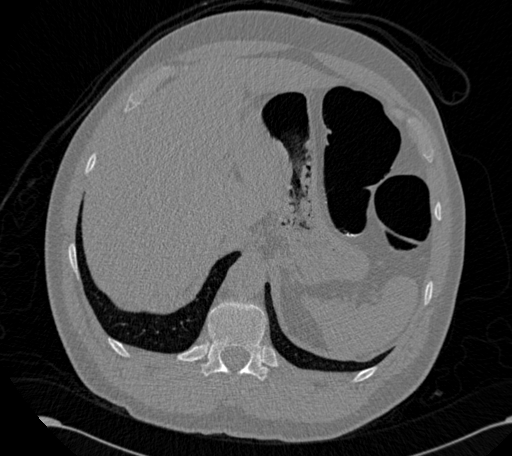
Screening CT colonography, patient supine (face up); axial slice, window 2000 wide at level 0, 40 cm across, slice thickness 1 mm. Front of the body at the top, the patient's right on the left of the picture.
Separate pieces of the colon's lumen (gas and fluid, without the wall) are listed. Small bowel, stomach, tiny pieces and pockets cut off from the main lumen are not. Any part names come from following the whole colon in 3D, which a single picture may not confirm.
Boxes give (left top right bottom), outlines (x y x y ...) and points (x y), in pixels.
The slice lies about 14 cm above the iliac crests. The open lumen of the colon shows in 3 places.
1. Colon, on the patient's left: (323 87 400 237); 5.3 cm wide; a little fluid, contrast-tagged, about 280 HU, up to 5 mm deep, fluid at (345 231 358 237).
2. Colon, on the patient's left: (375 175 430 240); 4.2 cm wide; no fluid.
3. Colon, on the patient's left: (386 233 415 249); 0.7 cm wide; gas only.